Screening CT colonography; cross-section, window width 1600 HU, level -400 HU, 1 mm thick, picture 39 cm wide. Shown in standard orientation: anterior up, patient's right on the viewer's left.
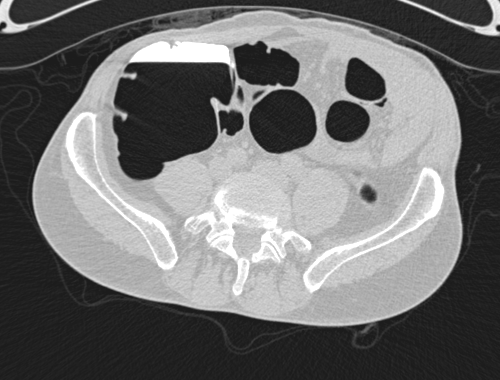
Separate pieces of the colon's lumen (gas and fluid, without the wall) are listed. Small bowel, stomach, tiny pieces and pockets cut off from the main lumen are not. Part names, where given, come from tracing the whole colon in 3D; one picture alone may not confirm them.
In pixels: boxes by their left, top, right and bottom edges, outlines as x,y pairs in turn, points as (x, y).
The fluid lies against the anterior wall of the bowel, so the patient is prone (lying on the front).
Height: about 3 cm below the iliac crests. 3 separate pieces of colon lumen.
1. Colon, on the patient's right: (l=114, t=42, r=233, b=178); 6.5 cm wide; fluid fills about 15%, contrast-tagged, about 780 HU, up to 19 mm deep, fluid at (l=130, t=42, r=233, b=65).
2. Colon, near the midline: (l=250, t=90, r=315, b=152); 4.7 cm wide; no fluid.
3. Colon, on the patient's left: (l=363, t=188, r=374, b=199); 0.5 cm wide; filled with gas.